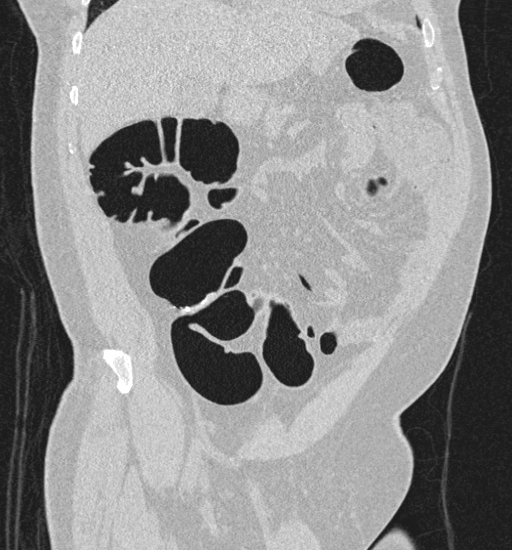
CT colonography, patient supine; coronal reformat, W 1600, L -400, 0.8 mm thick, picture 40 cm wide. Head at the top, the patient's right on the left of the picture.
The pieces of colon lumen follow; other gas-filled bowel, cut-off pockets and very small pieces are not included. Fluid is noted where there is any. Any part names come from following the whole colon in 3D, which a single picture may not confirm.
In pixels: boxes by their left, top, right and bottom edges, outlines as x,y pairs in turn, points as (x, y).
7 separate pieces of colon lumen.
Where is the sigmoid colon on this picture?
Near the midline, outline (231,291,239,291,253,312,244,332,221,339,196,322,187,324,190,330,223,347,225,353,249,352,258,364,261,380,254,393,242,402,219,404,198,392,184,376,171,333,176,320,197,313), 4.0 cm wide, gas-filled; some tagged residue lies along the wall; on the patient's left, outline (272,304,282,305,289,313,299,331,296,335,303,341,305,350,312,359,310,375,301,384,288,385,280,381,264,358,263,347,268,336), 3.3 cm wide.
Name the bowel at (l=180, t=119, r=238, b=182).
Transverse colon near the hepatic flexure, 4.2 cm wide.
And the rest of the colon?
Stretch from the hepatic flexure to the upper cecum or lowest ascending colon, on the patient's right, outline (145,121,156,127,161,160,154,164,141,156,141,166,126,160,123,167,127,169,120,175,141,174,138,183,130,187,130,193,139,197,148,177,155,181,163,176,175,177,188,193,188,205,173,222,166,216,153,219,152,209,146,212,145,219,134,221,136,207,124,221,116,218,116,213,108,216,98,201,106,194,94,191,90,180,90,169,95,167,90,159,97,147,119,130), 3.0 cm wide.
Cecum, on the patient's right, outline (221,219,235,220,243,227,246,241,242,250,232,258,217,289,193,303,193,309,173,307,152,288,153,264,200,226), 4.5 cm wide, under 5% fluid, tagged (210 HU), fluid at (l=179, t=305, r=195, b=310).
Hepatic flexure, on the patient's right, (l=162, t=118, r=176, b=161), 1.1 cm wide.
Transverse colon near the splenic flexure, on the patient's left, (l=346, t=39, r=402, b=90), 3.7 cm wide.